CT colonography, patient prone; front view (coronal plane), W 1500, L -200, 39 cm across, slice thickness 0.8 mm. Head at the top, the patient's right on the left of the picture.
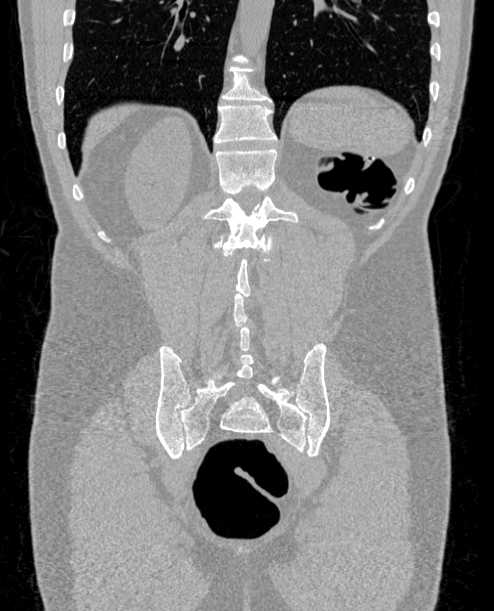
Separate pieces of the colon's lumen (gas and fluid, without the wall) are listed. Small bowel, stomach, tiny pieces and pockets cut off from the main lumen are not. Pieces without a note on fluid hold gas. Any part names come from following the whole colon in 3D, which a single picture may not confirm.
Positions are pixels; a box gives two corners and an outline is an SVG path.
The open lumen of the colon shows in 2 places.
Colonic loop, near the midline, at x1=193 y1=440 x2=287 y2=537: 4.5 cm wide. Colonic loop, on the patient's left, at outline M344 152L361 158L363 162L361 171L366 170L376 160H380L390 170L395 180L390 187L394 191L390 197H385L380 202L386 204L384 206L366 207L372 205L364 201L369 194L366 190L356 192L353 201L349 202L348 188L340 191L326 189L320 185L319 174L332 170L335 158L344 161L346 159Z: 2.4 cm wide.